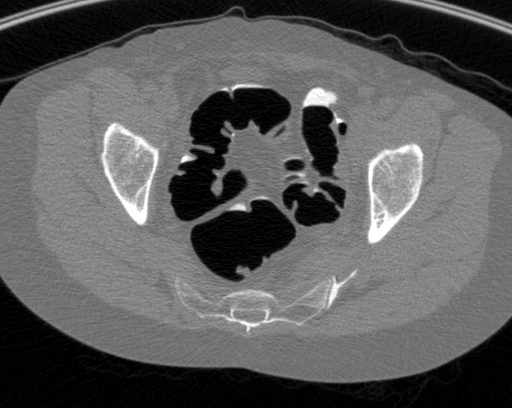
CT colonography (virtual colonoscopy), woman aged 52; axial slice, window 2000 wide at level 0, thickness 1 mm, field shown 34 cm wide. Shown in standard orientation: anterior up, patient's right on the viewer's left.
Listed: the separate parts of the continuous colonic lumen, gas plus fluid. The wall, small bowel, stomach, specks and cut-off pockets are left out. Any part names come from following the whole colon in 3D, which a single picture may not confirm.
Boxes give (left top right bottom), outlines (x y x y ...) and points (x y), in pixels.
Position: prone (face down), as the fluid layers on the anterior side.
Height: about 10 cm below the iliac crests. 5 separate pieces of colon lumen.
1. Sigmoid colon, on the patient's right: outline (237 84 267 86 287 101 288 114 263 133 252 118 242 128 224 119 219 133 229 141 220 155 223 164 210 170 215 178 209 190 219 199 223 180 231 171 238 171 245 182 232 197 194 218 183 219 172 204 172 178 185 175 186 170 180 165 198 158 191 150 215 153 211 145 193 142 192 116 220 88); 2.5 cm wide; about 5% fluid, tagged bright, near 500 HU, up to 6 mm deep, fluid at (220 84 267 92).
2. Sigmoid colon, near the midline: outline (263 200 287 219 294 236 268 256 262 255 259 265 252 269 238 263 234 272 241 278 230 279 218 274 196 252 191 238 194 227 226 212 250 213 252 202); 3.4 cm wide; gas-filled; some tagged residue lies along the wall.
3. Sigmoid colon, on the patient's left: outline (296 184 303 185 299 189 300 191 310 198 314 197 317 193 321 194 324 199 333 204 333 208 338 215 333 220 322 220 309 225 299 222 295 216 299 206 298 201 293 199 290 207 284 201 284 192 290 186); 1.7 cm wide; gas only.
4. Sigmoid colon, on the patient's left: (303 87 337 174); 1.8 cm wide; fluid fills about 25%, contrast-tagged, about 920 HU, up to 15 mm deep, fluid at (303 87 330 109).
5. Sigmoid colon, on the patient's left: (320 183 344 206); 0.8 cm wide; gas only.